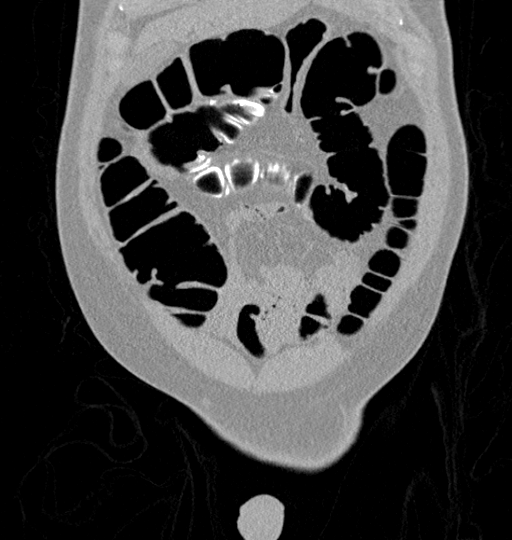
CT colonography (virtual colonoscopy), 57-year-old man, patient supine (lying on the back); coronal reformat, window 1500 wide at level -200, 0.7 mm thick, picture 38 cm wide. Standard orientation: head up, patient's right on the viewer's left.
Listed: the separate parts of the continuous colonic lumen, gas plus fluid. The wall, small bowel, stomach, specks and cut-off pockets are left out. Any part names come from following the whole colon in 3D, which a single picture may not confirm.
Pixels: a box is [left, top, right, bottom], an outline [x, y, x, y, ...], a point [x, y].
Colon lumen: 23 pieces.
Colonic loop, on the patient's right, at [98, 138, 120, 161]: 1.4 cm wide, gas-filled, no fluid. Colonic loop, on the patient's right, at outline [126, 156, 134, 157, 144, 168, 148, 178, 115, 203, 109, 206, 106, 205, 101, 177, 111, 164, 118, 162]: 2.4 cm wide, gas-filled, no fluid. Colonic loop, on the patient's right, at outline [154, 180, 156, 182, 151, 187, 162, 189, 167, 195, 164, 205, 174, 202, 175, 206, 161, 212, 125, 239, 116, 238, 111, 224, 110, 211, 139, 195]: 2.3 cm wide, gas only. Colonic loop, on the patient's right, at [120, 81, 165, 128]: 2.9 cm wide, gas-filled, no fluid. Colonic loop, on the patient's right, at outline [181, 212, 190, 214, 193, 223, 202, 226, 209, 237, 202, 246, 213, 244, 226, 269, 220, 286, 196, 279, 182, 280, 174, 286, 214, 291, 216, 301, 206, 310, 153, 299, 151, 287, 164, 284, 156, 276, 158, 269, 152, 267, 150, 278, 140, 282, 138, 269, 130, 270, 120, 251, 130, 240]: 4.1 cm wide, gas only. Colonic loop, on the patient's right, at outline [212, 100, 213, 107, 228, 105, 233, 100, 260, 103, 264, 113, 252, 122, 241, 123, 232, 140, 220, 135, 218, 140, 221, 143, 214, 150, 196, 150, 199, 157, 195, 161, 183, 162, 179, 167, 161, 162, 150, 141, 152, 131, 172, 123, 176, 114, 196, 113, 209, 106]: 3.1 cm wide, gas-filled; some tagged residue lies along the wall. Colonic loop, on the patient's right, at outline [176, 58, 179, 58, 181, 61, 191, 97, 188, 104, 173, 108, 162, 92, 157, 77, 170, 66]: 2.1 cm wide, gas only. Colonic loop, on the patient's right, at [174, 314, 204, 326]: 0.8 cm wide, gas-filled, no fluid. Colonic loop, on the patient's right, at [184, 158, 209, 173]: 0.5 cm wide, fluid fills about 85%, contrast-tagged, about 580 HU, fluid at [184, 162, 209, 171]. Colonic loop, across the midline, at outline [247, 161, 260, 165, 278, 164, 283, 166, 291, 177, 306, 174, 312, 177, 313, 181, 305, 196, 297, 199, 293, 194, 295, 181, 292, 177, 286, 179, 258, 177, 244, 182, 235, 192, 222, 196, 212, 196, 200, 191, 188, 178, 209, 167, 223, 168, 232, 162]: 2.2 cm wide, part gas, part fluid. Colonic loop, near the midline, at [190, 29, 283, 95]: 4.2 cm wide, filled with gas. Colonic loop, on the patient's left, at [300, 316, 319, 336]: 1.1 cm wide, gas only. Colonic loop, on the patient's left, at outline [354, 32, 367, 34, 378, 47, 380, 65, 366, 68, 375, 75, 374, 95, 361, 105, 345, 96, 334, 100, 351, 107, 339, 115, 353, 112, 367, 128, 367, 147, 381, 162, 388, 197, 377, 206, 378, 221, 350, 240, 331, 235, 314, 218, 311, 197, 318, 185, 326, 195, 332, 185, 348, 204, 358, 193, 330, 175, 327, 162, 337, 152, 320, 147, 321, 134, 311, 122, 322, 117, 307, 118, 301, 98, 324, 45, 341, 38, 351, 47, 348, 36]: 3.8 cm wide, gas-filled, no fluid. Colonic loop, on the patient's left, at [306, 295, 326, 316]: 1.0 cm wide, filled with gas. Colonic loop, on the patient's left, at [338, 315, 361, 333]: 1.3 cm wide, no fluid. Colonic loop, on the patient's left, at outline [358, 286, 380, 294, 379, 300, 369, 311, 367, 317, 351, 312, 348, 308, 349, 305, 352, 303, 351, 293]: 1.8 cm wide, gas only. Colonic loop, on the patient's left, at outline [366, 273, 370, 273, 389, 280, 390, 284, 385, 290, 374, 288, 363, 281, 363, 277]: 0.9 cm wide, gas only. Colonic loop, on the patient's left, at [369, 250, 399, 276]: 1.8 cm wide, gas only. Colonic loop, on the patient's left, at [380, 70, 394, 93]: 1.1 cm wide, filled with gas. Colonic loop, on the patient's left, at [387, 125, 425, 195]: 2.7 cm wide, no fluid. Colonic loop, on the patient's left, at [387, 227, 406, 247]: 1.3 cm wide, no fluid. Colonic loop, on the patient's left, at [393, 198, 415, 217]: 1.3 cm wide, no fluid. Colonic loop, on the patient's left, at [400, 220, 414, 228]: 0.7 cm wide, no fluid.